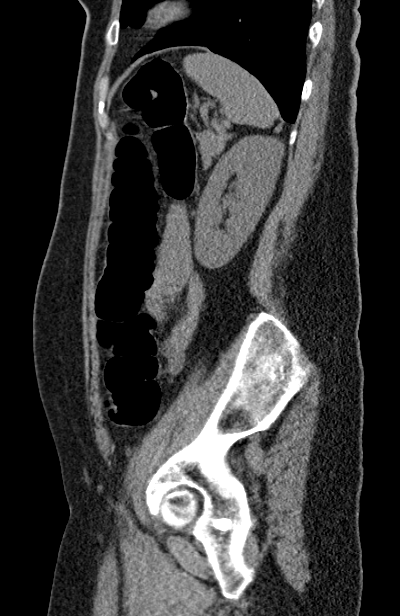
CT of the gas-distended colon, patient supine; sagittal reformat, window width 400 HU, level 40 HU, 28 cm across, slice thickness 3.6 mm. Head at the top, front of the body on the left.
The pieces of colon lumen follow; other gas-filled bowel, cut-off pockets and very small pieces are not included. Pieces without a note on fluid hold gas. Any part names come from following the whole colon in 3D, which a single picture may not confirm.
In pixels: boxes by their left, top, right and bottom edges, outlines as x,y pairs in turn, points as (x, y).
The plane lies 7 cm left of the midline. 6 separate pieces of colon lumen.
| Part | Place | Width |
| --- | --- | --- |
| colon | (l=96, t=159, r=155, b=319) | 3.1 cm |
| colon | (l=100, t=322, r=114, b=341) | 0.9 cm |
| colon | (l=105, t=320, r=159, b=422) | 2.7 cm |
| colon | (l=118, t=139, r=144, b=156) | 1.1 cm |
| colon | outline (153,61,167,64,179,78,184,109,182,117,177,121,157,125,151,125,147,121,145,110,160,97,160,92,156,88,146,88,149,98,141,106,130,105,124,96,128,84) | 2.0 cm |
| colon | (l=154, t=126, r=193, b=196) | 2.4 cm |